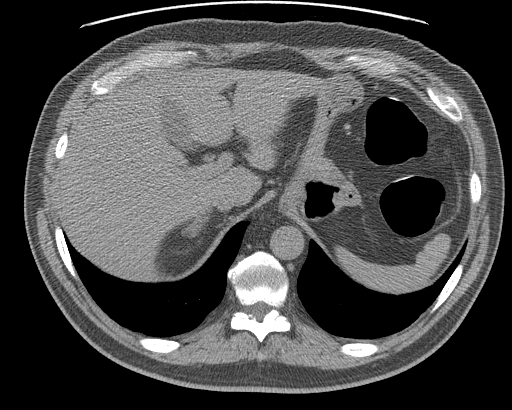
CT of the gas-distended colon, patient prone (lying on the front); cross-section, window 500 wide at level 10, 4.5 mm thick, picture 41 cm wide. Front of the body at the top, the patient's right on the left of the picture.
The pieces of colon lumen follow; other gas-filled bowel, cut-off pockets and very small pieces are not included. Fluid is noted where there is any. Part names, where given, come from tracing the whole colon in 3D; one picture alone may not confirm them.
Boxes give (left top right bottom), outlines (x y x y ...) and points (x y), in pixels.
Height: about 22 cm above the iliac crests. 2 separate pieces of colon lumen.
Transverse colon near the left colic (splenic) flexure, on the patient's left, at (366 99 426 163): 4.1 cm wide. Descending colon near the left colic (splenic) flexure, on the patient's left, at (381 178 442 235): 4.0 cm wide.